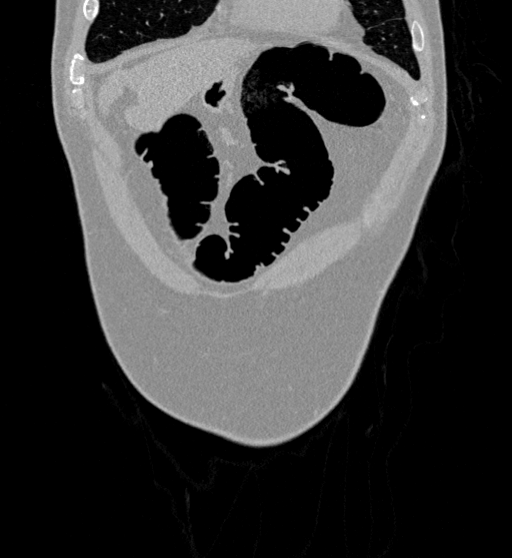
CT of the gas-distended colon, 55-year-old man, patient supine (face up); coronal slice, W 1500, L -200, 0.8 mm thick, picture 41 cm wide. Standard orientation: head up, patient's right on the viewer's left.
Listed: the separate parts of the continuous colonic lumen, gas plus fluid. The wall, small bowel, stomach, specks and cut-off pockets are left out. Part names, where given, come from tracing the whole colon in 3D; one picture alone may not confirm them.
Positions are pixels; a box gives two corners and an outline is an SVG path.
2 separate pieces of colon lumen.
Colonic loop, on the patient's right, at outline M181 114L199 123L196 131H203L212 150L205 157L215 158L218 166V173L213 176L218 179L215 197L199 202L209 206L208 218L194 224L200 230L191 238H181L172 225L168 196L153 175V161L144 160L148 148L140 154L136 150L142 135L159 133L169 119Z: 4.4 cm wide, gas only. Colonic loop, across the midline, at outline M304 44L324 48L329 61L335 53L355 59L359 74H369L380 87L383 108L369 124L339 123L293 95L291 81L277 84L286 93L282 100L304 112L320 135L333 172L328 194L313 210L302 207L307 216L295 219L296 230L281 229L288 240L280 242L278 254L270 253L269 264L260 261L252 275L238 280L210 278L195 267L196 252L215 235L226 245L225 260L234 253L230 236L240 234L230 227L239 223L228 221L225 211L234 186L249 175L263 186L257 173L262 167L291 173L279 165L285 160L269 162L258 155L242 106L243 82L263 52Z: 4.6 cm wide, no fluid.